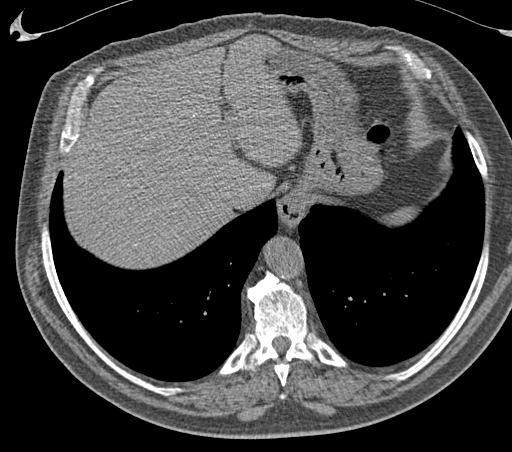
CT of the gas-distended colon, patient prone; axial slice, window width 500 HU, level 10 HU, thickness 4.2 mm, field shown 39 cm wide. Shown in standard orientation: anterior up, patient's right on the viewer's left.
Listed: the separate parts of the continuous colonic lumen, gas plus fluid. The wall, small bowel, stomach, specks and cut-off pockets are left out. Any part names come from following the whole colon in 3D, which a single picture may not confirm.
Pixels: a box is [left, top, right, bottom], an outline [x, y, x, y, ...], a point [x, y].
The slice lies about 18 cm above the iliac crests. The open lumen of the colon shows in one place.
1. Colon, on the patient's left: [369, 126, 386, 139]; 0.9 cm wide; filled with gas.